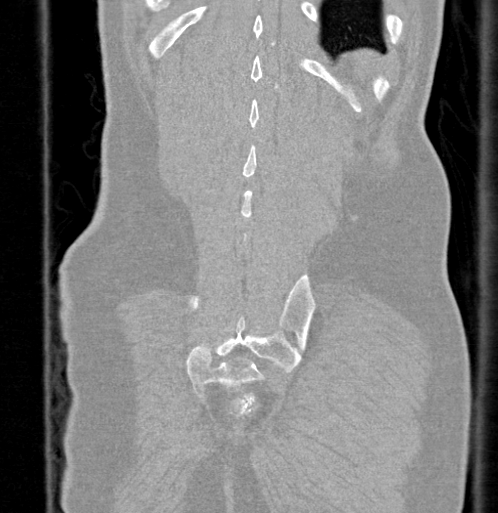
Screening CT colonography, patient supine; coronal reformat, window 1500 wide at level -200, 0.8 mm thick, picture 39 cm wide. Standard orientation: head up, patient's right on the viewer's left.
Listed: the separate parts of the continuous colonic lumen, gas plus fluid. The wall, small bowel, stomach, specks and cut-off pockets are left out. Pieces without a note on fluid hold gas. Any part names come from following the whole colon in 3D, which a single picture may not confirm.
In pixels: boxes by their left, top, right and bottom edges, outlines as x,y pairs in turn, points as (x, y).
The open lumen of the colon shows in one place.
1. Rectum, near the midline: outline (245,393,252,394,253,397,250,400,252,403,251,406,255,407,257,405,258,408,256,410,252,412,240,411,239,404,235,403,235,401,239,398,242,398); 1.1 cm wide; filled with fluid, tagged bright, near 270 HU.